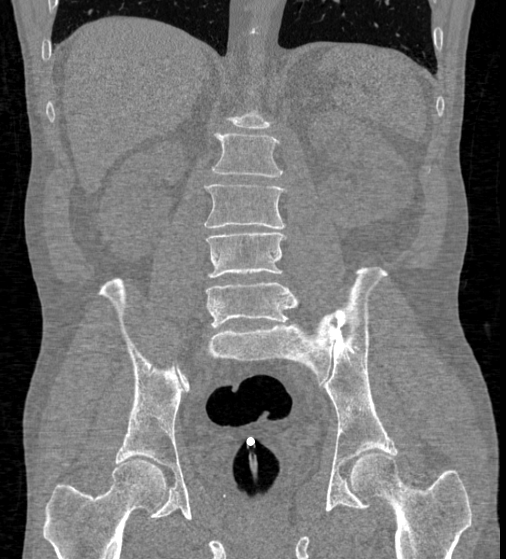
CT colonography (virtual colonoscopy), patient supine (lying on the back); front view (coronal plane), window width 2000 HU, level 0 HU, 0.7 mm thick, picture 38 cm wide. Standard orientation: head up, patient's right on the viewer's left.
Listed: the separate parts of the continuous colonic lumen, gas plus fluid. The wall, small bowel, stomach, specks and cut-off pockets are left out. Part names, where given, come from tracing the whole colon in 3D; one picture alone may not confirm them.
Pixels: a box is [left, top, right, bottom], an outline [x, y, x, y, ...], a point [x, y].
2 separate pieces of colon lumen.
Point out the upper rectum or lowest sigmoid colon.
Near the midline, [206, 376, 291, 426], 2.6 cm wide, gas only.
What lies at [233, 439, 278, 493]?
Rectum, 1.5 cm wide, gas-filled; some tagged residue lies along the wall.